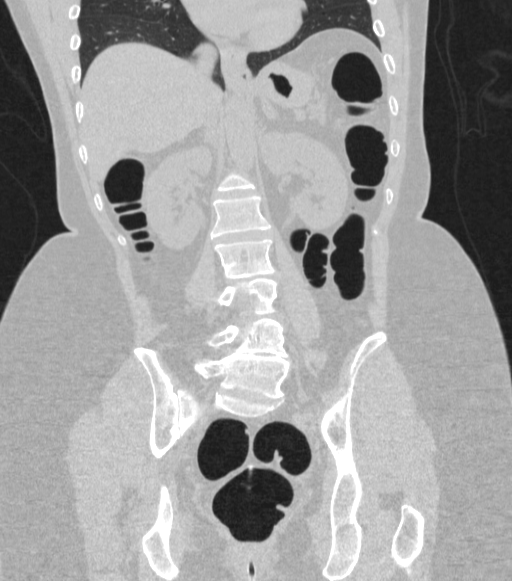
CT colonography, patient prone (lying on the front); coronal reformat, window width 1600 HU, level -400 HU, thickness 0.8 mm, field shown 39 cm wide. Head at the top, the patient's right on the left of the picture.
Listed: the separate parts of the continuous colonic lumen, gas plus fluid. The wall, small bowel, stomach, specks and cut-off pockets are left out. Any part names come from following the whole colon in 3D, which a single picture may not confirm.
Boxes give (left top right bottom), outlines (x y x y ...) and points (x y), in pixels.
11 separate pieces of colon lumen.
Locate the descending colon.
On the patient's left, (331 215 363 298), 2.3 cm wide, no fluid; on the patient's left, (346 126 386 185), 2.9 cm wide, filled with gas; on the patient's left, (356 189 373 200), 0.9 cm wide, gas only.
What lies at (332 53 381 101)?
Splenic flexure, 3.3 cm wide, no fluid.
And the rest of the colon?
Right colic (hepatic) flexure running into the ascending colon, on the patient's right, (105 160 143 202), 2.7 cm wide, filled with gas.
Ascending colon near the right colic (hepatic) flexure, on the patient's right, (115 204 139 211), 0.4 cm wide, gas-filled, no fluid.
Ascending colon, on the patient's right, (120 213 145 229), 1.1 cm wide, filled with gas.
Ascending colon, on the patient's right, (136 242 152 251), 0.7 cm wide, no fluid.
Rectosigmoid region, near the midline, (198 420 247 479), 3.5 cm wide, gas-filled, no fluid.
Rectum, near the midline, (213 469 292 539), 4.3 cm wide, gas-filled, no fluid.
Sigmoid colon, on the patient's left, (254 422 310 473), 2.2 cm wide, gas only.